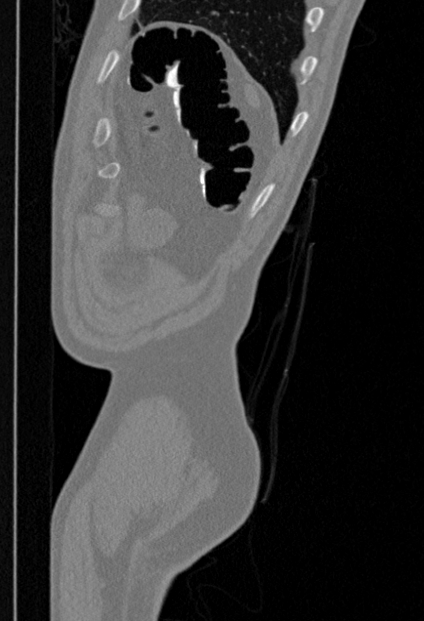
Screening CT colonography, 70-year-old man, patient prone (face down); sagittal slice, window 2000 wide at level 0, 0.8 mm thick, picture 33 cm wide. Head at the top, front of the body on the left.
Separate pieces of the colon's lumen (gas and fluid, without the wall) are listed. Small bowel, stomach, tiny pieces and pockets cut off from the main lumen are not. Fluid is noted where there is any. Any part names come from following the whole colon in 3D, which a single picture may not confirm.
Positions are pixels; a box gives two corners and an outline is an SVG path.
The plane lies 15 cm left of the midline. One piece of colon lumen.
Descending colon running into the splenic flexure at outline M161 28L172 31L174 39L179 29L191 37L204 33L224 60L226 76L218 80L225 83L220 91L228 100L216 106L236 109L234 122L243 121L248 131L244 141L227 149L247 147L252 154L249 167L232 169L249 173L235 206L212 205L202 193L201 170L214 166L195 153L199 139L178 121L175 89L165 81L181 60L164 65L160 82L142 73L148 90L128 82L135 42Z: 3.6 cm wide, 5% of it is fluid, tagged bright, near 790 HU, fluid at x1=165 y1=65 x2=183 y2=122, x1=194 y1=141 x2=198 y2=154 and x1=200 y1=167 x2=208 y2=192.